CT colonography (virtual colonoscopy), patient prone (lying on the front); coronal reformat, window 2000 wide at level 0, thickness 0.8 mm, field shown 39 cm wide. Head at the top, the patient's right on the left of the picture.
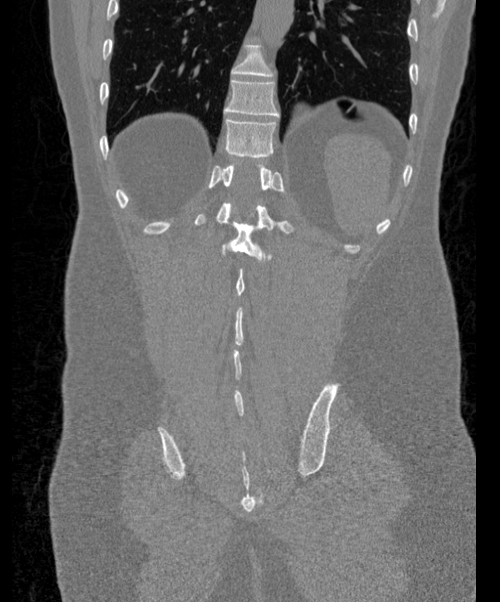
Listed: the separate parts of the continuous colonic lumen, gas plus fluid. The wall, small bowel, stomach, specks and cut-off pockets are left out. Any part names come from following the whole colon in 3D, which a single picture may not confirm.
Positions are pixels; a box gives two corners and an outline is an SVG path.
The open lumen of the colon shows in one place.
1. Descending colon, on the patient's left: x1=338 y1=100 x2=350 y2=111; 0.6 cm wide; no fluid.